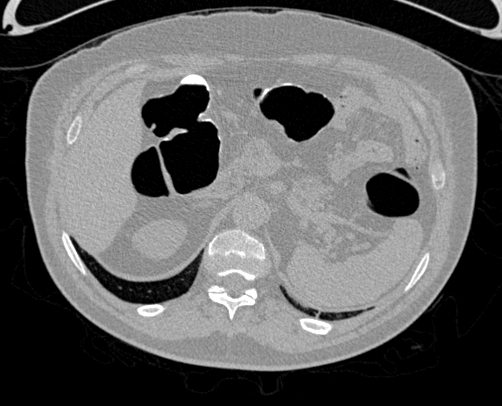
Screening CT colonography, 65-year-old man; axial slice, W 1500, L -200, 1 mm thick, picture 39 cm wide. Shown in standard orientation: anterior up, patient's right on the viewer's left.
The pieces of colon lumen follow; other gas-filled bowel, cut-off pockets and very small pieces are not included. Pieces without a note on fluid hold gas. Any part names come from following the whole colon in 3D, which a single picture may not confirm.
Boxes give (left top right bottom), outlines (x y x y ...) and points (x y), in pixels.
The fluid lies against the anterior wall of the bowel, so the patient is prone.
Level: about 15 cm above the iliac crests. 4 separate pieces of colon lumen.
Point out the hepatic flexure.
On the patient's right, outline (190 74 202 77 208 86 206 106 195 119 211 123 219 143 212 181 181 193 174 186 160 144 189 131 174 126 158 136 153 131 156 123 149 127 145 123 142 108 151 99 173 94 181 80), 4.1 cm wide, fluid fills about 5%, tagged (1000 HU), up to 12 mm deep, fluid at (180 74 208 89).
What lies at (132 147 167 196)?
Ascending colon, 2.3 cm wide.
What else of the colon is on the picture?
Transverse colon, on the patient's left, outline (285 86 299 88 306 94 319 94 331 105 331 117 308 138 296 140 288 136 284 125 274 118 268 118 261 109 260 104 269 92), 3.3 cm wide, gas, with bright residue at its wall.
Descending colon, on the patient's left, (367 173 418 216), 3.1 cm wide.